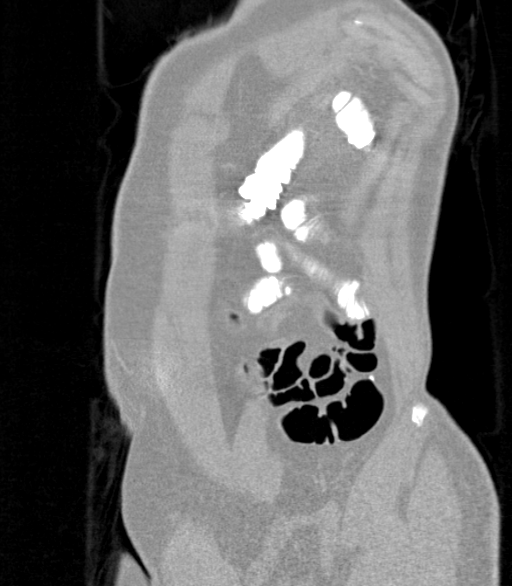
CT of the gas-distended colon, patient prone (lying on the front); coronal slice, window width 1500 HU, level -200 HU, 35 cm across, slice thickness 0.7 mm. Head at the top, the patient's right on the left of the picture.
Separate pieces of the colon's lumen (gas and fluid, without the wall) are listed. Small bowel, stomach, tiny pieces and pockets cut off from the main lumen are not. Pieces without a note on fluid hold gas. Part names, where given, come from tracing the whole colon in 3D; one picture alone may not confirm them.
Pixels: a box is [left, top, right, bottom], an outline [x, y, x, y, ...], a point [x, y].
Colon lumen: 3 pieces.
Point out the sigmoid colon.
On the patient's left, outline [363, 380, 371, 382, 382, 400, 377, 419, 365, 432, 353, 439, 341, 439, 332, 419, 329, 420, 332, 442, 327, 435, 321, 442, 293, 440, 286, 432, 283, 420, 295, 408, 300, 409, 305, 405, 316, 407, 318, 418, 328, 414, 327, 408, 332, 402, 340, 402, 344, 409, 353, 386], 2.4 cm wide.
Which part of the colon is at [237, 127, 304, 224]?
Transverse colon, 2.5 cm wide, filled with fluid, contrast-tagged, about 2300 HU.
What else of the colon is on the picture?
Transverse colon, on the patient's left, outline [341, 91, 349, 92, 352, 97, 359, 99, 374, 126, 374, 137, 361, 148, 356, 148, 349, 143, 346, 135, 337, 125, 339, 118, 333, 108, 332, 99], 2.1 cm wide, fluid-filled, almost no gas, tagged (1110 HU).